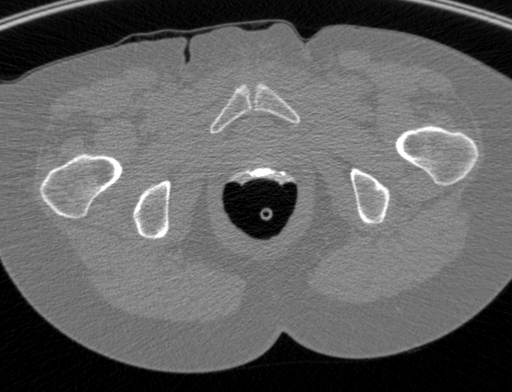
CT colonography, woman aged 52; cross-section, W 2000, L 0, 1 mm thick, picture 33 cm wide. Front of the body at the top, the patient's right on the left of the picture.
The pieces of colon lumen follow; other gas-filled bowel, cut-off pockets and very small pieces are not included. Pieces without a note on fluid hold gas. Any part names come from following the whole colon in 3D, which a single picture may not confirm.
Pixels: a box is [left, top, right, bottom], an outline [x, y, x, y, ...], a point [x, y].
Patient prone (lying on the front): fluid settles along the front wall.
The slice lies about 16 cm below the top of the iliac crests. The open lumen of the colon shows in one place.
1. Rectum, near the midline: [224, 167, 295, 237]; 4.1 cm wide; 25% of it is fluid, contrast-tagged, about 450 HU, up to 12 mm deep, fluid at [226, 167, 295, 185].
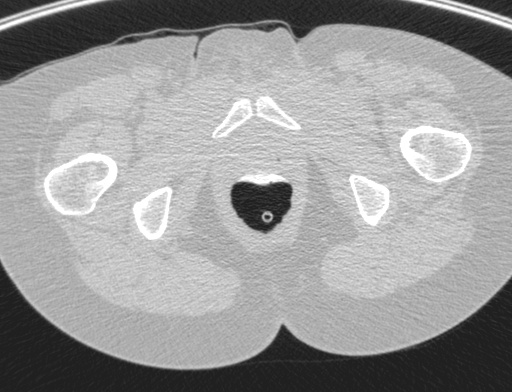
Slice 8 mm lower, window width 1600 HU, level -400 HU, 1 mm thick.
Colon lumen: one piece.
1. Rectum, near the midline: [232, 172, 291, 230]; 3.4 cm wide; about 20% fluid, tagged bright, near 390 HU, up to 10 mm deep, fluid at [234, 172, 289, 186].
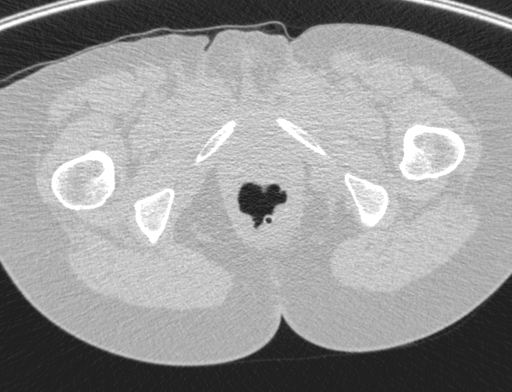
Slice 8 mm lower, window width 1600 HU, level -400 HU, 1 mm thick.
The open lumen of the colon shows in one place.
1. Rectum, near the midline: outline [247, 184, 259, 187, 261, 193, 266, 193, 271, 185, 275, 185, 278, 187, 278, 190, 274, 192, 285, 195, 282, 202, 277, 202, 272, 206, 270, 213, 265, 213, 260, 217, 262, 219, 257, 225, 256, 222, 260, 221, 254, 219, 256, 217, 254, 215, 247, 211, 243, 211, 239, 201, 242, 187]; 1.5 cm wide.